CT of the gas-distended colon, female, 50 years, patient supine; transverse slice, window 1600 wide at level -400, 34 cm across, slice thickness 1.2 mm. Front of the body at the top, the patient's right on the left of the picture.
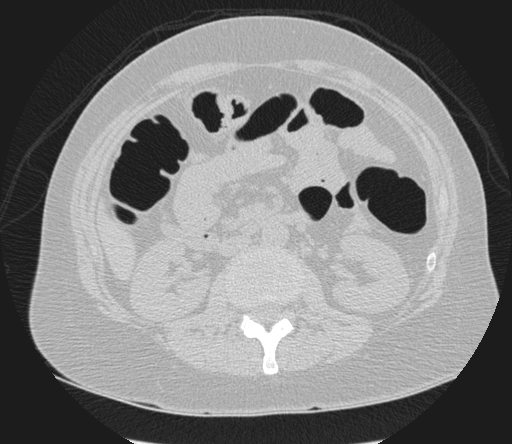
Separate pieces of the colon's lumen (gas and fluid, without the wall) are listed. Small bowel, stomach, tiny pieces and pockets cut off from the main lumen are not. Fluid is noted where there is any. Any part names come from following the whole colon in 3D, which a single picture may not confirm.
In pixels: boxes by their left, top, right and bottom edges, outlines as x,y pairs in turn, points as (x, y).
Level: about 8 cm above the iliac crests. The open lumen of the colon shows in 6 places.
| Part | Side | Place | Width |
| --- | --- | --- | --- |
| hepatic flexure running into the ascending colon | on the patient's right | outline (160,115,185,141,187,152,183,159,176,159,175,172,170,173,162,167,158,170,168,180,168,188,149,207,139,209,112,194,112,171,124,143,138,141,131,134,135,126,144,120,159,124,156,117) | 3.2 cm |
| ascending colon | on the patient's right | (l=116, t=206, r=134, b=222) | 0.7 cm |
| hepatic flexure | on the patient's right | outline (205,92,214,95,214,102,218,111,222,114,219,119,219,126,216,131,208,130,202,119,197,117,193,110,194,99) | 1.5 cm |
| transverse colon near the hepatic flexure | near the midline | (l=232, t=100, r=244, b=117) | 0.6 cm |
| transverse colon | on the patient's left | outline (320,88,335,91,353,102,362,111,360,122,356,125,343,127,326,122,310,102,313,94) | 1.9 cm |
| descending colon | on the patient's left | (l=357, t=168, r=425, b=232) | 3.4 cm |